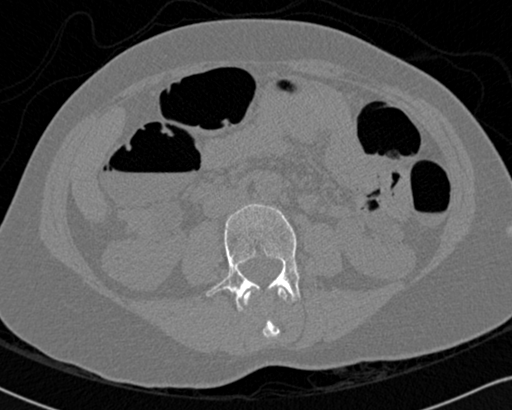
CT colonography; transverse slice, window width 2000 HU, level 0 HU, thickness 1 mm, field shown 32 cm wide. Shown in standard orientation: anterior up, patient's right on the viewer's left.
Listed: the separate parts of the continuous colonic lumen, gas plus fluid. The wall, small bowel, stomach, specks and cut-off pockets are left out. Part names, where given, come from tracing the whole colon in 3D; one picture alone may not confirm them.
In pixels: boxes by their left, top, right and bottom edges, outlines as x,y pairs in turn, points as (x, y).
The fluid lies against the back wall of the bowel, so the patient is supine (lying on the back).
Level: about 4 cm above the top of the iliac crests. The open lumen of the colon shows in 4 places.
1. Ascending colon, on the patient's right: (l=103, t=122, r=199, b=209); 4.1 cm wide; 45% of it is fluid, not tagged, about 20 HU, up to 26 mm deep, fluid at (l=103, t=168, r=199, b=209).
2. Transverse colon near the right colic (hepatic) flexure, on the patient's right: (l=160, t=68, r=254, b=128); 3.2 cm wide; gas only.
3. Transverse colon, on the patient's left: (l=358, t=102, r=419, b=154); 2.7 cm wide; no fluid.
4. Descending colon, on the patient's left: (l=411, t=161, r=449, b=226); 2.3 cm wide; fluid fills about 15%, untagged (20 HU), up to 11 mm deep, fluid at (l=416, t=210, r=445, b=226).